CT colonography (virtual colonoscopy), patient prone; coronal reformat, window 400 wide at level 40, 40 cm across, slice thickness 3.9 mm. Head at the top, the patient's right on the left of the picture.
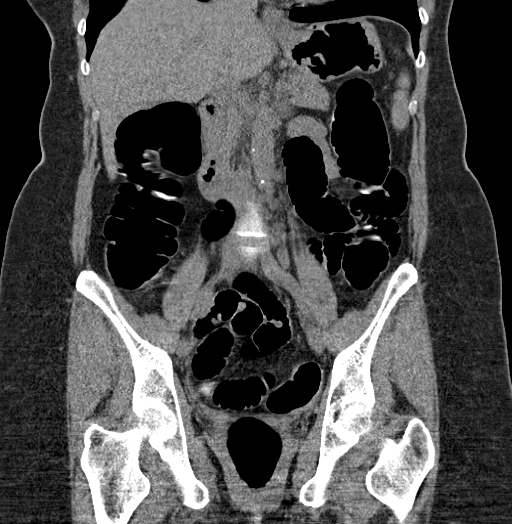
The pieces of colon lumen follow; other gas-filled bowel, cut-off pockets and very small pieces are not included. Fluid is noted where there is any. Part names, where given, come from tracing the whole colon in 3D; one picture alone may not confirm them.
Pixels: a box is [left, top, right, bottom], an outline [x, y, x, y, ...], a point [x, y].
Colon lumen: 9 pieces.
1. Ascending colon near the cecum, on the patient's right: outline [125, 184, 155, 200, 176, 203, 182, 211, 175, 223, 152, 216, 174, 229, 174, 235, 159, 232, 175, 243, 175, 250, 173, 253, 155, 251, 154, 256, 164, 259, 164, 263, 135, 285, 123, 284, 111, 270, 108, 253, 110, 247, 115, 248, 118, 243, 105, 233, 110, 218, 121, 222, 126, 219, 112, 213, 114, 206, 136, 209, 118, 199]; 3.4 cm wide.
2. Right colic (hepatic) flexure, on the patient's right: [117, 103, 199, 174]; 3.4 cm wide.
3. Ascending colon near the right colic (hepatic) flexure, on the patient's right: [144, 182, 175, 191]; 0.6 cm wide.
4. Sigmoid colon, on the patient's right: outline [222, 331, 225, 332, 230, 340, 227, 353, 225, 355, 211, 355, 223, 362, 219, 365, 213, 361, 211, 364, 217, 369, 217, 371, 210, 377, 200, 377, 195, 372, 193, 366, 195, 356, 205, 355, 207, 353, 199, 350, 200, 347, 212, 335]; 1.6 cm wide.
5. Sigmoid colon, near the midline: [214, 379, 264, 408]; 1.9 cm wide.
6. Rectum, near the midline: [229, 421, 278, 485]; 3.5 cm wide.
7. Sigmoid colon, on the patient's left: outline [310, 363, 317, 367, 319, 379, 317, 387, 309, 399, 284, 411, 271, 409, 268, 406, 268, 401, 272, 395, 286, 383, 294, 384, 294, 377, 300, 367]; 1.8 cm wide.
8. Descending colon near the splenic flexure, on the patient's left: [332, 80, 388, 182]; 4.0 cm wide; gas-filled; some tagged residue lies along the wall.
9. Junction of the sigmoid and descending colon, on the patient's left: [344, 242, 387, 286]; 2.8 cm wide.